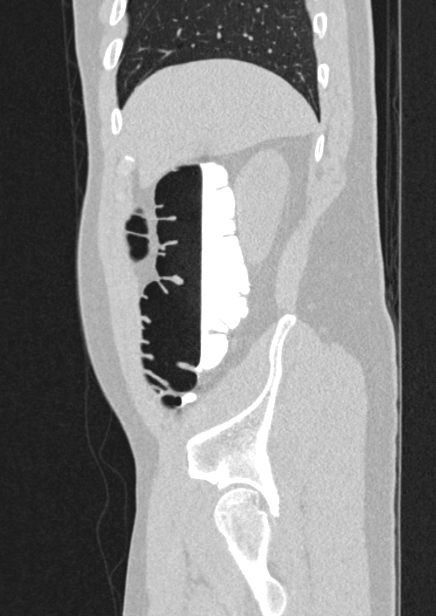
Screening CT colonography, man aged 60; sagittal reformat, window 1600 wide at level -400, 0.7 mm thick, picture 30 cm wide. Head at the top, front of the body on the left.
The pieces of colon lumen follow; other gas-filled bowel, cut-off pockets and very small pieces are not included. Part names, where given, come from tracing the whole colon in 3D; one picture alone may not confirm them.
In pixels: boxes by their left, top, right and bottom edges, outlines as x,y pairs in turn, points as (x, y).
Position: supine, as the fluid layers on the posterior side.
The plane lies 9 cm right of the midline. The open lumen of the colon shows in 4 places.
| Part | Place | Width | Content |
| --- | --- | --- | --- |
| transverse colon | (l=126, t=215, r=146, b=233) | 1.0 cm | no fluid |
| transverse colon | (l=128, t=234, r=147, b=259) | 1.1 cm | no fluid |
| ascending colon near the right colic (hepatic) flexure | (l=140, t=164, r=250, b=390) | 4.3 cm | about 45% fluid, tagged (950 HU), up to 38 mm deep, fluid at (l=196, t=164, r=250, b=367) |
| cecum | (l=162, t=396, r=195, b=407) | 0.7 cm | fluid fills about 40%, tagged bright, near 940 HU, up to 11 mm deep, fluid at (l=180, t=396, r=195, b=405) |